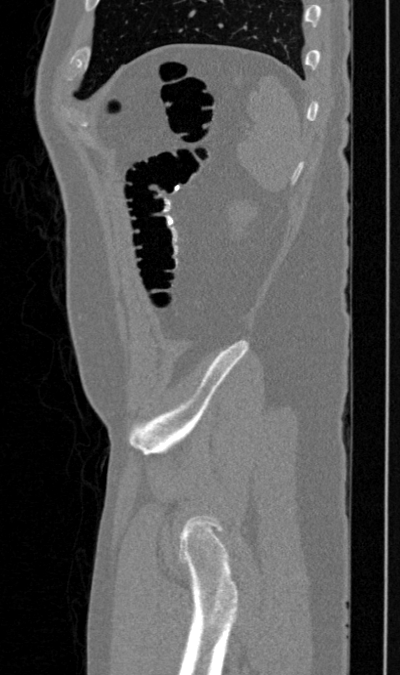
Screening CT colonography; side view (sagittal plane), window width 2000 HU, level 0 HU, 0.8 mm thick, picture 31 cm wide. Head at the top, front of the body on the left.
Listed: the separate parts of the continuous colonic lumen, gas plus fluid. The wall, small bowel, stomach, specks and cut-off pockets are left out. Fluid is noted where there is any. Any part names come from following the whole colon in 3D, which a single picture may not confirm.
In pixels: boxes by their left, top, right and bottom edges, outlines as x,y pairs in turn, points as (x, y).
Patient supine (face up): fluid settles along the posterior wall.
The plane lies 11 cm left of the midline. The open lumen of the colon shows in 4 places.
1. Loop of colon: outline (181,150,198,164,186,181,171,192,154,182,147,185,153,199,170,203,167,212,149,215,170,215,177,246,170,255,173,267,163,269,171,273,170,285,147,289,138,266,143,258,136,253,143,244,133,241,141,230,132,224,137,217,125,192,133,182,126,175,136,163,162,153,177,158); 2.8 cm wide; about 5% fluid, contrast-tagged, about 460 HU, fluid at (l=160, t=198, r=170, b=212) and (l=165, t=215, r=177, b=254).
2. Loop of colon: (l=151, t=293, r=170, b=306); 1.1 cm wide.
3. Loop of colon: (l=160, t=62, r=186, b=80); 1.3 cm wide.
4. Loop of colon: (l=161, t=78, r=212, b=141); 2.6 cm wide.